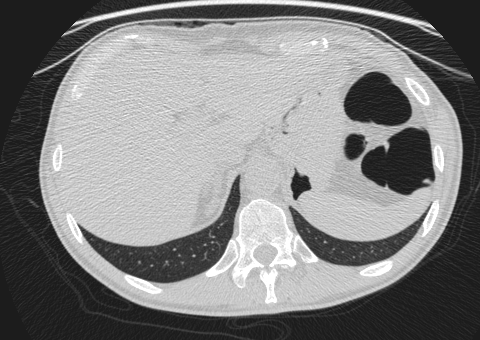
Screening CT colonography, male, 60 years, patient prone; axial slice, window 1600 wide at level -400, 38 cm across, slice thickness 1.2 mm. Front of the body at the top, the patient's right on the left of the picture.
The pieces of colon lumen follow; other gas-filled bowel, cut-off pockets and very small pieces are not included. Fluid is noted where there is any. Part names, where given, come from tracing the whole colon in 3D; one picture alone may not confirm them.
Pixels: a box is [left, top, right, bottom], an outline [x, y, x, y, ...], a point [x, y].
Height: about 19 cm above the top of the iliac crests. 3 separate pieces of colon lumen.
| Part | Side | Place | Width | Content |
| --- | --- | --- | --- | --- |
| transverse colon near the splenic flexure | on the patient's left | [344, 72, 410, 125] | 3.4 cm | gas |
| splenic flexure | on the patient's left | [345, 135, 363, 158] | 1.2 cm | gas |
| descending colon running into the splenic flexure | on the patient's left | [362, 128, 434, 193] | 3.6 cm | gas-filled; some tagged residue lies along the wall |